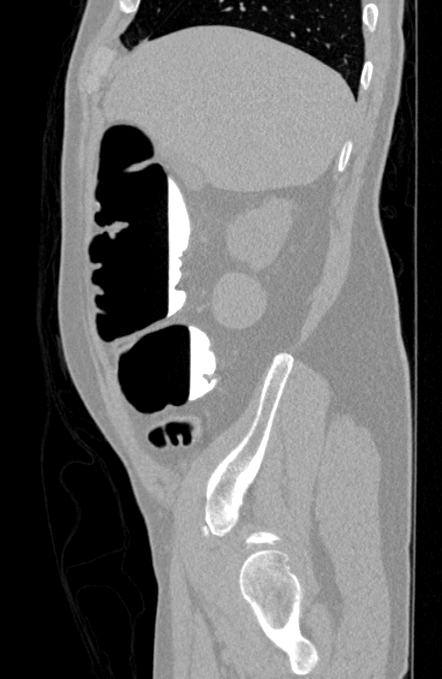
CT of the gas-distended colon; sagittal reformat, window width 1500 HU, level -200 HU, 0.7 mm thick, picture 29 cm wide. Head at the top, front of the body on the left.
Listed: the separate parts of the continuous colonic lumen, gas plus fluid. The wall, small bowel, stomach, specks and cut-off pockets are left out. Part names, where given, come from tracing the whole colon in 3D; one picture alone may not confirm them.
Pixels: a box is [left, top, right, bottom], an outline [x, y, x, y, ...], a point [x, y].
The fluid lies against the back wall of the bowel, so the patient is supine (face up).
The plane lies 11 cm right of the midline. 4 separate pieces of colon lumen.
1. Ascending colon near the cecum: [89, 125, 189, 340]; 5.1 cm wide; about 15% fluid, contrast-tagged, about 1100 HU, up to 17 mm deep, fluid at [165, 177, 189, 316].
2. Cecum: [118, 326, 214, 412]; 4.9 cm wide; 25% of it is fluid, contrast-tagged, about 1290 HU, up to 19 mm deep, fluid at [186, 326, 214, 400].
3. Sigmoid colon: [149, 428, 164, 446]; 0.9 cm wide; filled with gas.
4. Sigmoid colon: [166, 423, 190, 444]; 0.8 cm wide; gas only.